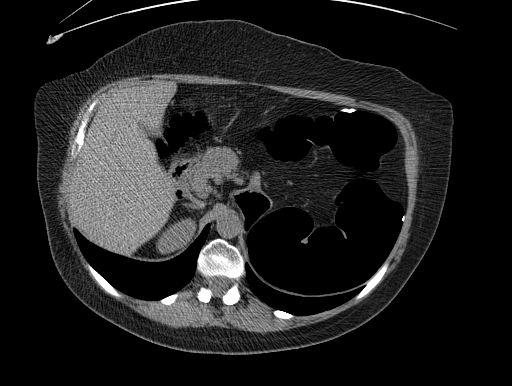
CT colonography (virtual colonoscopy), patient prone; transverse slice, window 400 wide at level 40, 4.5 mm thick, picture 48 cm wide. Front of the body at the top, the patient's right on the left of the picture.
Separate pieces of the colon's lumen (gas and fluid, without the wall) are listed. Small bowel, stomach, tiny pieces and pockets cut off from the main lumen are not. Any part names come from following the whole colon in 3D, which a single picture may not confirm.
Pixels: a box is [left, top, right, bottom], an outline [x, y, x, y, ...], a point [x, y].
Level: about 16 cm above the iliac crests. Colon lumen: 3 pieces.
1. Colon, on the patient's right: [175, 120, 191, 133]; 0.9 cm wide; filled with gas.
2. Colon, on the patient's left: outline [355, 181, 375, 184, 402, 211, 391, 247, 367, 278, 342, 289, 306, 293, 279, 286, 259, 272, 251, 259, 249, 235, 258, 223, 279, 210, 297, 209, 310, 218, 312, 226, 298, 241, 300, 245, 308, 244, 316, 230, 330, 227, 347, 240, 348, 235, 336, 218, 345, 205, 343, 190]; 5.2 cm wide; no fluid.
3. Colon, on the patient's left: outline [346, 108, 365, 110, 388, 122, 395, 131, 393, 145, 379, 155, 372, 169, 359, 168, 366, 162, 354, 155, 350, 156, 350, 162, 343, 161, 327, 142, 317, 142, 306, 136, 303, 139, 309, 145, 299, 157, 283, 156, 277, 151, 274, 143, 279, 124, 291, 119, 308, 120, 312, 125, 326, 119, 334, 124, 335, 117]; 4.2 cm wide; under 5% fluid, contrast-tagged, about 300 HU, up to 7 mm deep, fluid at [342, 108, 359, 114].
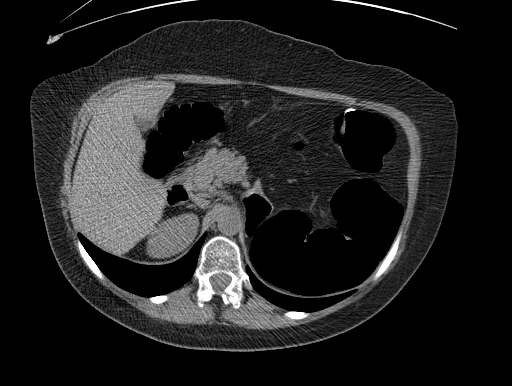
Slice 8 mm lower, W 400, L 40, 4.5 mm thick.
The open lumen of the colon shows in 4 places.
1. Colon, on the patient's right: outline [197, 104, 207, 104, 218, 112, 221, 123, 219, 128, 206, 138, 191, 138, 186, 148, 180, 151, 181, 160, 170, 168, 158, 173, 149, 171, 148, 158, 157, 158, 148, 150, 150, 137, 156, 132, 160, 137, 164, 135, 159, 129, 160, 121, 165, 121, 166, 114, 175, 108, 180, 111, 182, 107, 188, 106, 191, 111]; 3.0 cm wide; no fluid.
2. Colon, on the patient's left: [251, 211, 376, 294]; 5.2 cm wide; gas-filled, no fluid.
3. Colon, on the patient's left: outline [355, 180, 375, 183, 401, 208, 397, 227, 380, 258, 355, 236, 339, 227, 341, 221, 356, 215, 348, 210, 336, 216, 332, 210, 332, 199, 336, 192]; 4.1 cm wide; gas-filled, no fluid.
4. Colon, on the patient's left: [344, 108, 392, 170]; 4.0 cm wide; under 5% fluid, contrast-tagged, about 540 HU, up to 6 mm deep, fluid at [346, 108, 355, 113].
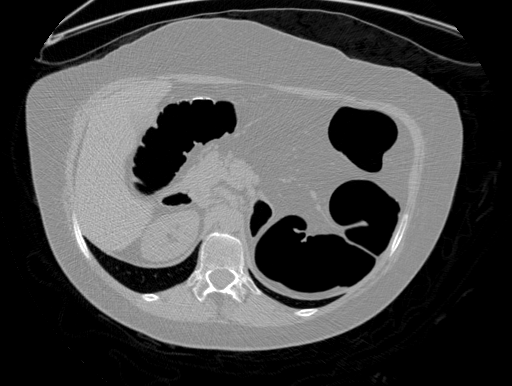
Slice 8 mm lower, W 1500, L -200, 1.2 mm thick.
4 separate pieces of colon lumen.
1. Colon, on the patient's right: outline [198, 96, 208, 97, 213, 105, 221, 101, 230, 103, 235, 116, 233, 130, 204, 143, 194, 139, 192, 147, 181, 152, 185, 160, 165, 185, 150, 193, 141, 191, 137, 184, 144, 183, 133, 168, 138, 148, 145, 147, 142, 139, 147, 130, 158, 128, 158, 117, 168, 105, 182, 102, 191, 105, 191, 99]; 3.8 cm wide; gas-filled, no fluid.
2. Colon, on the patient's left: outline [287, 216, 304, 221, 304, 229, 292, 228, 295, 233, 304, 233, 301, 243, 309, 236, 336, 235, 374, 258, 372, 267, 351, 285, 337, 284, 318, 291, 296, 290, 268, 277, 257, 266, 256, 247, 262, 236]; 5.0 cm wide; filled with gas.
3. Colon, on the patient's left: [328, 107, 396, 171]; 4.7 cm wide; no fluid.
4. Colon, on the patient's left: [330, 180, 399, 254]; 3.8 cm wide; filled with gas.